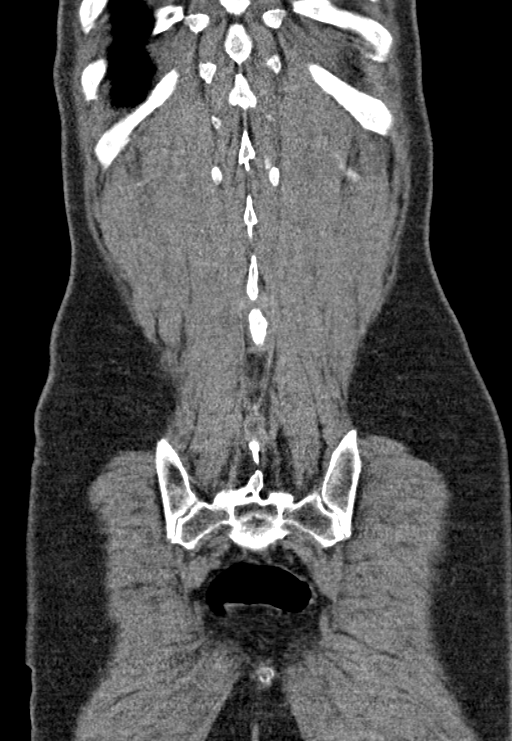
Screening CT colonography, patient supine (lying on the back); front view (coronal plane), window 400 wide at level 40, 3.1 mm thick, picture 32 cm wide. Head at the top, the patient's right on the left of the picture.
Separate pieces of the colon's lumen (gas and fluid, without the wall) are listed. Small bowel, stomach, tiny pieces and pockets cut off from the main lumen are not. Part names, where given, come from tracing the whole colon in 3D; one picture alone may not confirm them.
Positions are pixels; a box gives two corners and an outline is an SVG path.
The open lumen of the colon shows in one place.
Colonic loop, near the midline, at x1=211 y1=568 x2=307 y2=609: 2.1 cm wide, gas-filled, no fluid.